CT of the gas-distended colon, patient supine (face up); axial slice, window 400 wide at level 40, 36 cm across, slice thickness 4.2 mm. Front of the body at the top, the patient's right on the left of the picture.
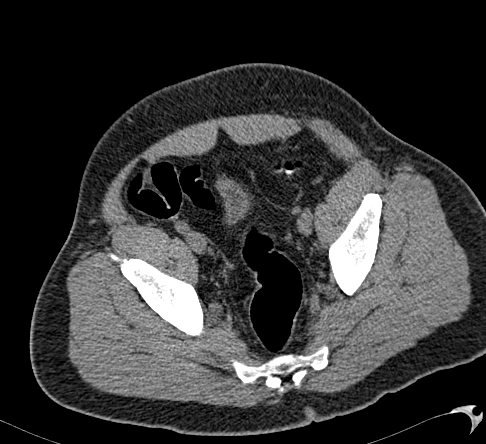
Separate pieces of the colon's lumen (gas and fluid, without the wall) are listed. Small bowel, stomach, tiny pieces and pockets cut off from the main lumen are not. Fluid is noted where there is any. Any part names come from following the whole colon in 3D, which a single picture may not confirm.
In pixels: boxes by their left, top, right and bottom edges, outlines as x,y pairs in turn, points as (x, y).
Height: about 9 cm below the iliac crests. One piece of colon lumen.
1. Rectum near the sigmoid colon, near the midline: outline (254,236,268,240,270,247,265,252,283,257,298,272,300,281,300,297,288,333,275,348,261,337,252,317,253,301,264,287,259,280,259,271,246,257,246,247); 3.1 cm wide.